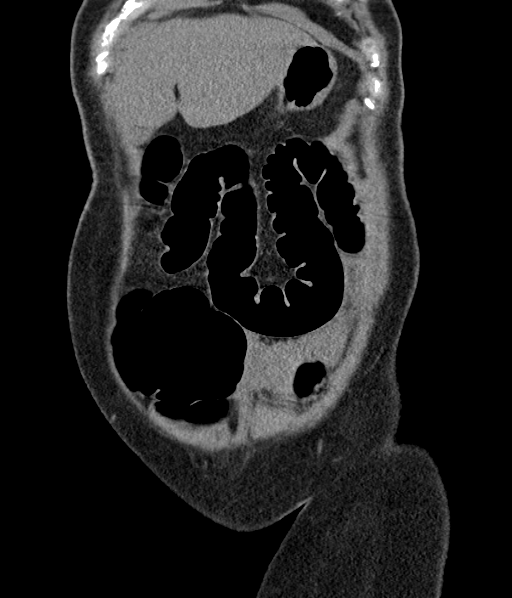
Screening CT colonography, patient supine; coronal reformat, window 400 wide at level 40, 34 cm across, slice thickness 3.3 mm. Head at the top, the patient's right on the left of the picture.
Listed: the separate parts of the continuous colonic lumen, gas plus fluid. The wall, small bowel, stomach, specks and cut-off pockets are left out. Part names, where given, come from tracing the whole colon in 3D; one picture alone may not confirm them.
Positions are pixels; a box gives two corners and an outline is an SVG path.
The open lumen of the colon shows in 6 places.
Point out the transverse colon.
Transverse colon running into the hepatic flexure, on the patient's right, x1=144 y1=181 x2=165 y2=201, 1.1 cm wide, gas-filled, no fluid; on the patient's right, outline M230 147L242 154L244 178L227 186L224 174L216 176L218 197L214 214L206 218L208 230L202 251L183 268L166 270L163 258L172 248L163 232L176 215L173 201L177 187L196 158Z, 2.7 cm wide, gas-filled, no fluid; on the patient's left, outline M292 141L319 146L334 160L350 188L360 243L355 249L341 246L319 200L330 164L311 181L293 155L297 185L309 192L314 217L339 261L341 293L334 313L310 330L265 333L218 307L208 263L230 218L223 212L226 194L248 191L254 252L237 276L253 280L252 302L260 305L264 290L274 287L289 309V282L315 286L297 274L308 265L305 259L291 265L279 251L288 232L275 228L279 213L269 206L274 191L267 187L272 177L264 176L269 157Z, 2.6 cm wide, no fluid.
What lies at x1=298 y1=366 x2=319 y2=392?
Sigmoid colon, 1.1 cm wide, filled with gas.
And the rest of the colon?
Cecum near the ascending colon, on the patient's right, x1=115 y1=288 x2=244 y2=418, 6.1 cm wide, gas-filled, no fluid.
Hepatic flexure, on the patient's right, x1=145 y1=139 x2=180 y2=180, 2.3 cm wide, no fluid.